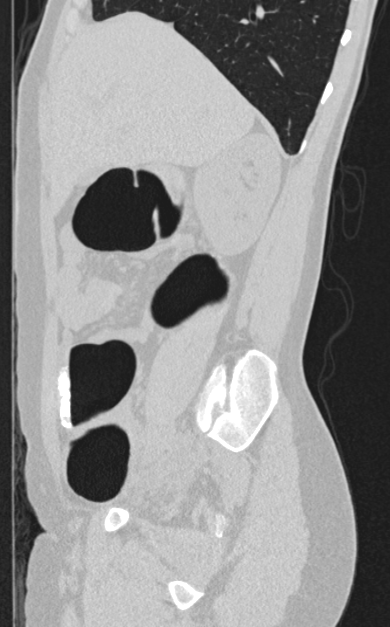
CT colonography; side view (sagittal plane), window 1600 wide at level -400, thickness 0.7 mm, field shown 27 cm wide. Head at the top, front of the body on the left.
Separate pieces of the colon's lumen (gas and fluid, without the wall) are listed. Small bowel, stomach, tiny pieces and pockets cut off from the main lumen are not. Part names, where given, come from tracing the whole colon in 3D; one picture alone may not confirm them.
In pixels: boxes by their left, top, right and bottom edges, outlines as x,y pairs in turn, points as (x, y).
The fluid lies against the front wall of the bowel, so the patient is prone (lying on the front).
The plane lies 6 cm right of the midline. Colon lumen: 4 pieces.
1. Cecum: (l=58, t=426, r=128, b=501); 4.1 cm wide; about 5% fluid, not tagged, about 20 HU, up to 8 mm deep, fluid at (l=58, t=455, r=68, b=480).
2. Cecum-ascending junction: (l=59, t=340, r=135, b=428); 4.6 cm wide; 15% of it is fluid, tagged (740 HU), up to 9 mm deep, fluid at (l=59, t=349, r=71, b=428).
3. Transverse colon near the hepatic flexure: (l=73, t=168, r=179, b=251); 4.8 cm wide; gas only.
4. Ascending colon: outline (195,255,207,255,214,260,226,281,225,293,218,300,200,305,179,322,165,327,153,316,153,298,169,275,182,262); 3.2 cm wide; gas only.